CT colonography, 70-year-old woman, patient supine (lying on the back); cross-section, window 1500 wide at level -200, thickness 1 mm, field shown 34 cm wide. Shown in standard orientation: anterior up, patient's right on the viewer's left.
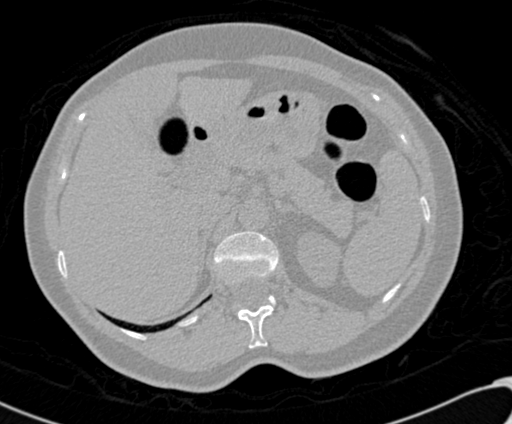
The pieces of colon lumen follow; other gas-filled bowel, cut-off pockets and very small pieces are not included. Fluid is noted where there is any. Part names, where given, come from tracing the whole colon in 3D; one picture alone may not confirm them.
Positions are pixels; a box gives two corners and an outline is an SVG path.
Height: about 10 cm above the iliac crests. Colon lumen: 4 pieces.
Hepatic flexure, on the patient's right, at x1=160 y1=119 x2=186 y2=153: 1.7 cm wide. Left colic (splenic) flexure, on the patient's left, at x1=325 y1=144 x2=338 y2=156: 0.7 cm wide. Transverse colon near the left colic (splenic) flexure, on the patient's left, at x1=327 y1=105 x2=365 y2=139: 2.1 cm wide. Left colic (splenic) flexure, on the patient's left, at x1=337 y1=163 x2=375 y2=200: 2.3 cm wide.